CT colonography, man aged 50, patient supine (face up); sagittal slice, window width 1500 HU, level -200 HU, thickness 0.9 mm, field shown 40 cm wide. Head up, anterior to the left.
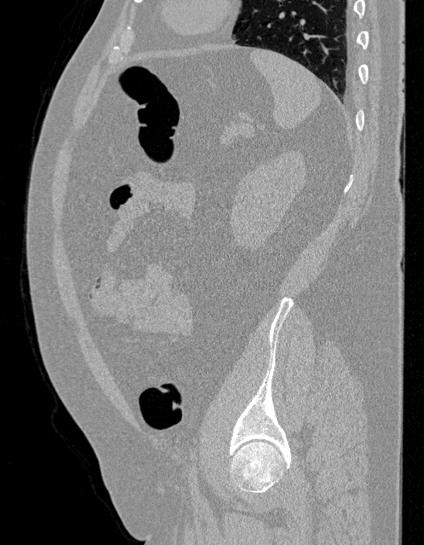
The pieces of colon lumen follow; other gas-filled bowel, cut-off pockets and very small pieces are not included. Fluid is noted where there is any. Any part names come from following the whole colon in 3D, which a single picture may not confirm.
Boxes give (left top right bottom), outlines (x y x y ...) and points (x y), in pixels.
The plane lies 9 cm left of the midline. 2 separate pieces of colon lumen.
| Part | Place | Width |
| --- | --- | --- |
| descending colon running into the left colic (splenic) flexure | outline (131 67 142 67 154 75 176 101 178 119 170 127 174 130 173 134 168 136 172 142 172 151 164 161 150 157 141 145 140 128 147 124 140 122 138 111 149 102 139 103 123 89 119 80) | 3.1 cm |
| sigmoid colon | (139 384 181 429) | 2.9 cm |